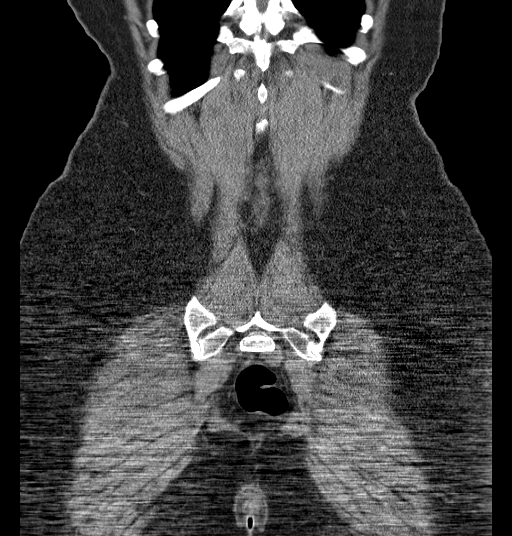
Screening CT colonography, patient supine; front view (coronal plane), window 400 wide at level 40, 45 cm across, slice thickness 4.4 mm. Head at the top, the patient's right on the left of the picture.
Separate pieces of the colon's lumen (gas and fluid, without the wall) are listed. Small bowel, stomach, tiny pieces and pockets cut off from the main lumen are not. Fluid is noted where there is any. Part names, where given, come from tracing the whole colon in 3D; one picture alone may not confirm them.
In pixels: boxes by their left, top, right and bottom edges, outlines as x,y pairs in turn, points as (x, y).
Colon lumen: one piece.
1. Upper rectum or lowest sigmoid colon, near the midline: (l=237, t=366, r=285, b=411); 2.0 cm wide.